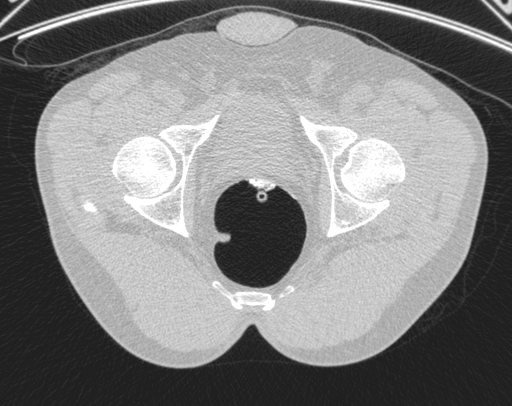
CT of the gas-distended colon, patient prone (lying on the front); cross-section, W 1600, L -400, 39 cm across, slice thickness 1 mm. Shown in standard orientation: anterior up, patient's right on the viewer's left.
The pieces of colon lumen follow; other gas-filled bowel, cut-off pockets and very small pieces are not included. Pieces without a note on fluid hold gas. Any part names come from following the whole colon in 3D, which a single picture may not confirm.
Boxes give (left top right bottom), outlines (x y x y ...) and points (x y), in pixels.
Height: about 13 cm below the iliac crests. The open lumen of the colon shows in one place.
1. Rectum, near the midline: (215 181 305 286); 5.4 cm wide; gas, with bright residue at its wall.
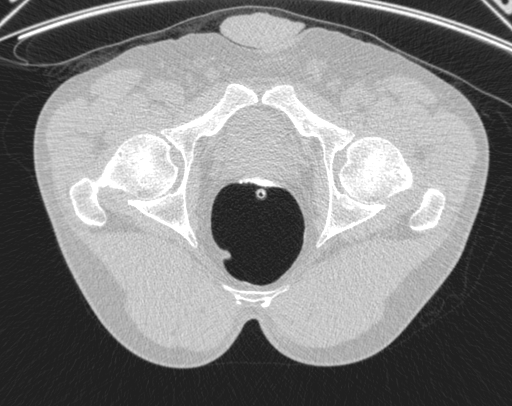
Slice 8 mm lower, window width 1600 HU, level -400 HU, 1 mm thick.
Colon lumen: one piece.
1. Rectum, near the midline: (212 178 303 284); 5.5 cm wide; fluid fills about 5%, tagged bright, near 420 HU, up to 7 mm deep, fluid at (232 178 263 186) and (267 181 283 189).
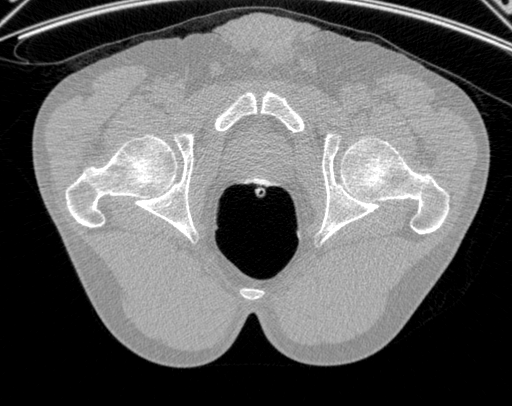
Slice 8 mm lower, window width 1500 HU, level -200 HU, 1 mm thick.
Colon lumen: one piece.
1. Rectum, near the midline: (216 179 297 278); 5.5 cm wide; a little fluid, up to 5 mm deep, fluid at (233 179 252 185).